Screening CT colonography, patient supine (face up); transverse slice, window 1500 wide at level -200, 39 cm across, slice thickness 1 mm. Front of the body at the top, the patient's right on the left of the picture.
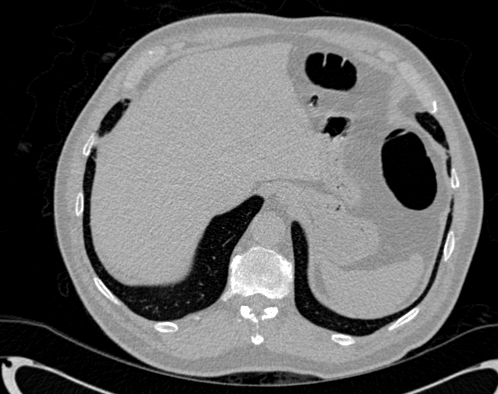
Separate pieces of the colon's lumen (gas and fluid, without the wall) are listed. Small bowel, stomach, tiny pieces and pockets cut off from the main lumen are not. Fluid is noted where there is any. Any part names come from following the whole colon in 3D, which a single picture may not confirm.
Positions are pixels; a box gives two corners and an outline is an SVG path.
Height: about 15 cm above the iliac crests. The open lumen of the colon shows in 2 places.
| Part | Side | Place | Width |
| --- | --- | --- | --- |
| transverse colon | on the patient's left | x1=306 y1=53 x2=355 y2=89 | 1.9 cm |
| left colic (splenic) flexure | on the patient's left | x1=382 y1=133 x2=436 y2=209 | 3.8 cm |